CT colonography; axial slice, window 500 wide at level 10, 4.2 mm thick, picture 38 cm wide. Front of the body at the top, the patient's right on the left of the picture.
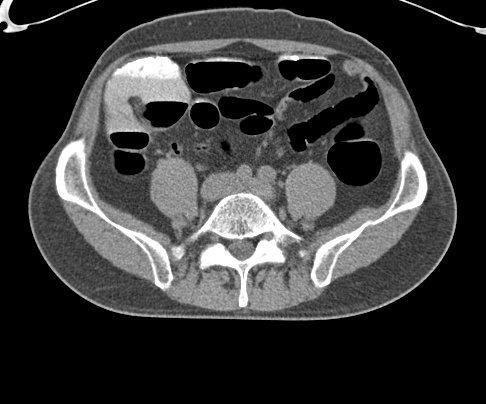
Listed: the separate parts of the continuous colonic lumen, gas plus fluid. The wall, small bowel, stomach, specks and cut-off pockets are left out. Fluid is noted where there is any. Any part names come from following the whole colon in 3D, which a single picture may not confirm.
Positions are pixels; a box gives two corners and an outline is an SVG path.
Position: prone (face down), as the fluid layers on the front side.
Level: about 3 cm below the top of the iliac crests. Colon lumen: 6 pieces.
Colon, on the patient's right, at x1=110 y1=122 x2=147 y2=147: 1.8 cm wide, 45% of it is fluid, about 120 HU, up to 10 mm deep, fluid at x1=110 y1=122 x2=145 y2=134. Colon, on the patient's right, at x1=117 y1=152 x2=142 y2=172: 1.4 cm wide. Colon, near the midline, at x1=187 y1=58 x2=251 y2=91: 2.4 cm wide, fluid fills about 5%, about 170 HU, up to 4 mm deep, fluid at x1=208 y1=58 x2=233 y2=62. Colon, on the patient's left, at x1=280 y1=56 x2=329 y2=77: 1.7 cm wide, about 20% fluid, near 180 HU, up to 5 mm deep, fluid at x1=285 y1=56 x2=321 y2=61. Colon, on the patient's left, at x1=328 y1=142 x2=378 y2=183: 3.1 cm wide. Colon, on the patient's left, at x1=338 y1=129 x2=359 y2=138: 0.6 cm wide.